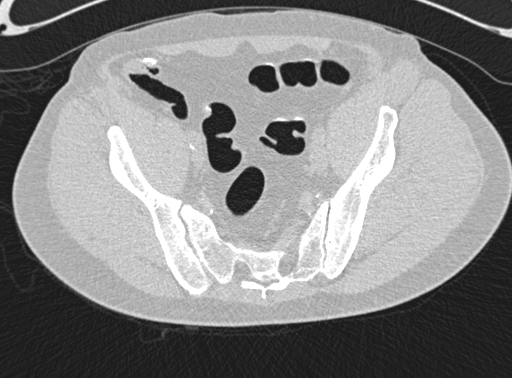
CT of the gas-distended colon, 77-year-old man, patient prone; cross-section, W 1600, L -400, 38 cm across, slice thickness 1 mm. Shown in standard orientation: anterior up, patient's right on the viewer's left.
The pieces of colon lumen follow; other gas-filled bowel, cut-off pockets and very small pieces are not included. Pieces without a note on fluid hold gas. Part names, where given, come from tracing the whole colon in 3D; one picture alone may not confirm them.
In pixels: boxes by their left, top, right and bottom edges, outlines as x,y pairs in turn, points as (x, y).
Height: about 9 cm below the top of the iliac crests. The open lumen of the colon shows in 6 places.
1. Colon, near the midline: outline (214,103,227,106,235,121,229,131,222,131,214,135,219,139,229,138,231,140,230,148,240,154,238,163,227,171,220,171,212,166,209,159,207,137,203,130,203,122,212,114,211,105); 1.9 cm wide.
2. Colon, near the midline: (l=226, t=167, r=263, b=214); 2.1 cm wide.
3. Colon, near the midline: (l=249, t=66, r=278, b=91); 1.6 cm wide.
4. Colon, on the patient's left: (l=260, t=117, r=304, b=154); 1.6 cm wide; about 5% fluid, contrast-tagged, about 270 HU, up to 4 mm deep, fluid at (l=288, t=117, r=302, b=121).
5. Colon, on the patient's left: (l=280, t=62, r=316, b=85); 1.5 cm wide.
6. Colon, on the patient's left: (l=321, t=61, r=348, b=83); 1.4 cm wide.
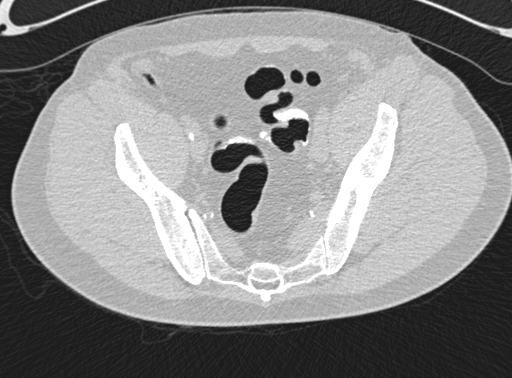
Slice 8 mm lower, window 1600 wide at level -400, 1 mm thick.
7 separate pieces of colon lumen.
1. Colon, near the midline: outline (238,137,253,140,253,145,258,150,259,154,246,155,235,168,229,171,215,169,211,161,213,154,216,151,225,150,228,146,229,140); 1.6 cm wide; 15% of it is fluid, tagged (400 HU), up to 7 mm deep, fluid at (l=228, t=137, r=254, b=145).
2. Colon, near the midline: outline (251,164,264,165,267,172,266,178,260,190,259,199,250,212,249,226,242,231,237,231,225,221,221,210,222,202,228,189,239,179,243,168); 2.4 cm wide.
3. Colon, near the midline: (l=245, t=68, r=284, b=98); 1.7 cm wide.
4. Colon, near the midline: outline (281,93,289,93,291,96,291,100,285,106,276,108,271,112,272,116,276,121,264,121,260,115,261,109,265,106,278,103,280,100,279,95); 0.8 cm wide.
5. Colon, on the patient's left: (l=272, t=109, r=307, b=151); 1.4 cm wide; about 30% fluid, tagged bright, near 660 HU, up to 10 mm deep, fluid at (l=275, t=109, r=307, b=121).
6. Colon, on the patient's left: (l=291, t=70, r=302, b=82); 0.8 cm wide.
7. Colon, on the patient's left: (l=307, t=72, r=319, b=85); 0.9 cm wide.
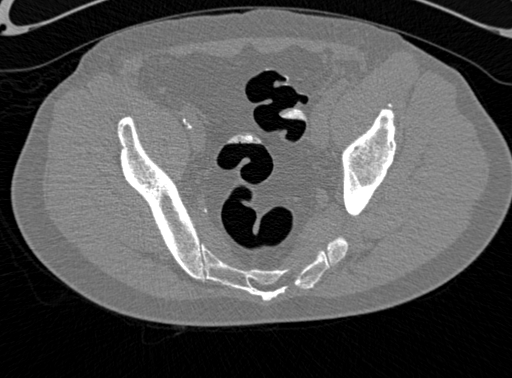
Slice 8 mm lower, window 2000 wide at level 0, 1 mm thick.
Colon lumen: 3 pieces.
1. Colon, near the midline: outline (246,134,257,138,271,158,272,167,269,174,256,183,244,179,241,175,241,169,251,162,247,155,231,168,224,168,218,163,219,154,228,144,228,141,235,136); 1.7 cm wide; 15% of it is fluid, contrast-tagged, about 490 HU, up to 8 mm deep, fluid at (l=228, t=134, r=260, b=144).
2. Colon, near the midline: outline (241,187,250,192,250,198,240,198,239,202,255,213,251,227,253,235,258,234,261,220,267,213,276,207,289,211,290,228,279,242,247,247,229,234,222,220,223,205,234,190); 2.2 cm wide.
3. Colon, near the midline: outline (267,71,273,71,285,79,275,79,272,82,274,88,288,86,298,95,307,98,305,103,298,99,292,106,282,108,277,113,281,118,290,109,298,109,303,113,304,129,295,140,286,137,288,133,286,128,265,130,254,117,254,110,257,107,269,105,273,100,268,97,252,101,248,98,246,87,252,78); 1.8 cm wide; 10% of it is fluid, tagged (670 HU), up to 10 mm deep, fluid at (l=282, t=109, r=305, b=121).